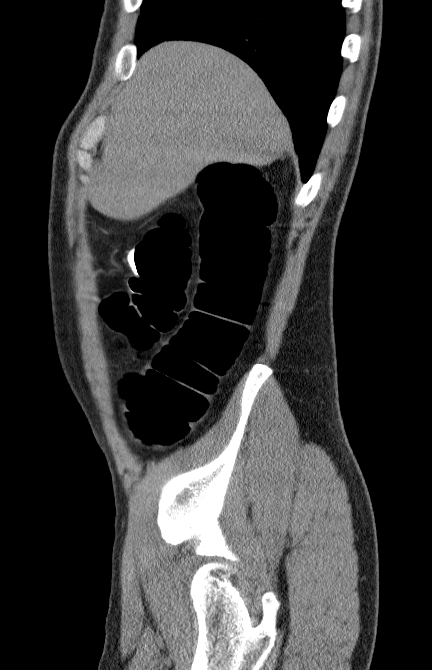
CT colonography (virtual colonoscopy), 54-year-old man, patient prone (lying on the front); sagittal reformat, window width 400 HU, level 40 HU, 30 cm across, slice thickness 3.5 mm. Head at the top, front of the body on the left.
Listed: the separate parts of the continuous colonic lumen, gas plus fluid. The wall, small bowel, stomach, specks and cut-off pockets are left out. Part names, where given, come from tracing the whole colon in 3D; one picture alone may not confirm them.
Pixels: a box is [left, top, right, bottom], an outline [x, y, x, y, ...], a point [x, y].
The plane lies 11 cm right of the midline. Colon lumen: 5 pieces.
1. Transverse colon: outline [158, 229, 183, 230, 188, 236, 189, 242, 179, 246, 189, 251, 189, 274, 181, 288, 182, 307, 170, 310, 176, 316, 173, 324, 163, 331, 147, 321, 145, 325, 154, 330, 156, 339, 146, 347, 138, 347, 134, 330, 111, 326, 104, 308, 111, 296, 123, 294, 127, 299, 125, 311, 132, 308, 139, 320, 144, 318, 133, 296, 142, 299, 144, 294, 130, 285, 132, 278, 142, 276, 135, 274, 128, 256]; 3.5 cm wide; a little fluid, tagged bright, near 830 HU, fluid at [128, 248, 139, 274].
2. Cecum near the ascending colon: [128, 371, 205, 441]; 3.7 cm wide; gas only.
3. Ascending colon near the cecum: outline [165, 348, 172, 349, 215, 378, 212, 391, 204, 391, 155, 367, 155, 360]; 1.7 cm wide; gas-filled, no fluid.
4. Ascending colon: outline [194, 312, 246, 330, 236, 355, 221, 374, 172, 342, 186, 322, 192, 319, 191, 314]; 3.2 cm wide; gas-filled, no fluid.
5. Hepatic flexure running into the ascending colon: [196, 164, 274, 321]; 4.6 cm wide; no fluid.